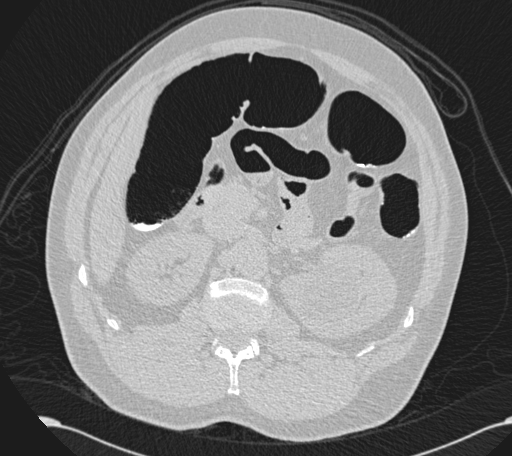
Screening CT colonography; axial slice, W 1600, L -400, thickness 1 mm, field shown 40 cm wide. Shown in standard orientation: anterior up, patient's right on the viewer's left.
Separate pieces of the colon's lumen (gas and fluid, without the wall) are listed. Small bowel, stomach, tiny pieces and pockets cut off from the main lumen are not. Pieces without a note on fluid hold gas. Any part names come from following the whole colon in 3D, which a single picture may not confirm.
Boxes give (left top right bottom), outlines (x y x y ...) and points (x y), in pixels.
Position: supine (lying on the back), as the fluid layers on the back side.
Level: about 9 cm above the iliac crests. The open lumen of the colon shows in 3 places.
1. Colon, across the midline: outline (255 53 310 67 325 91 317 108 294 126 257 126 244 119 250 105 246 98 238 106 238 115 230 117 231 124 210 137 209 149 201 159 198 182 186 202 176 213 172 210 172 216 158 218 157 227 135 228 127 215 128 185 136 172 159 96 174 79 204 62 248 54 250 63); 5.4 cm wide; under 5% fluid, tagged bright, near 650 HU, up to 7 mm deep, fluid at (132 222 160 230).
2. Colon, on the patient's left: (328 91 405 167); 4.3 cm wide; under 5% fluid, tagged (760 HU), up to 4 mm deep, fluid at (358 163 369 167).
3. Colon, on the patient's left: (380 174 418 236); 2.9 cm wide.